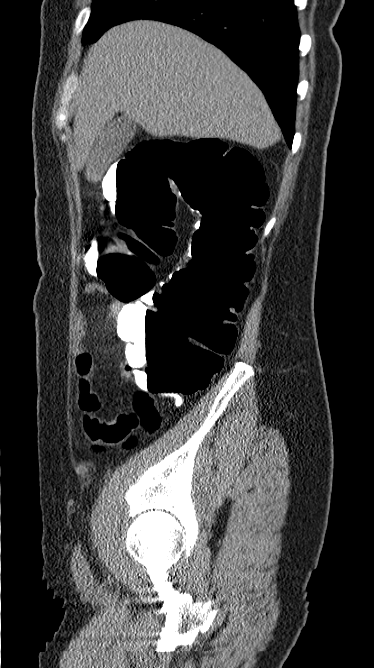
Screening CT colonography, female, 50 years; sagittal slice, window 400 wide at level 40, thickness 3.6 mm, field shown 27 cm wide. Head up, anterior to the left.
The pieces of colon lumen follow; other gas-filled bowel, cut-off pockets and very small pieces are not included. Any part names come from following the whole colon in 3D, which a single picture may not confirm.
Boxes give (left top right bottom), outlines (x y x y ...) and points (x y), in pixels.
The fluid lies against the anterior wall of the bowel, so the patient is prone (face down).
The plane lies 9 cm right of the midline. 3 separate pieces of colon lumen.
1. Transverse colon: outline (110 255 119 255 143 265 153 275 153 284 130 300 122 300 117 297 108 289 102 277 95 276 89 271 85 259 86 256 96 256 101 259); 2.7 cm wide; fluid fills about 10%, tagged (1520 HU), up to 11 mm deep, fluid at (85 256 99 276).
2. Stretch from the transverse colon to the cecum: outline (203 139 226 145 223 158 239 148 261 167 259 184 266 185 267 195 248 207 263 218 247 227 255 240 243 251 252 256 252 272 241 282 246 291 241 307 227 306 235 319 220 321 236 332 228 352 185 336 191 346 222 360 207 383 191 392 146 390 135 372 148 373 150 366 129 364 126 348 134 342 119 335 120 310 159 312 157 304 137 302 147 292 161 295 160 283 168 285 170 274 192 271 188 247 204 216 166 173 174 196 173 217 166 221 172 225 156 225 175 239 162 254 122 222 102 184 111 166 128 162 126 155 142 144); 4.5 cm wide; about 10% fluid, tagged bright, near 1430 HU, up to 23 mm deep, fluid at (102 162 118 211), (137 292 155 304), (118 309 149 366) and (135 372 148 390).
3. Transverse colon: (123 236 156 259); 0.7 cm wide; no fluid.